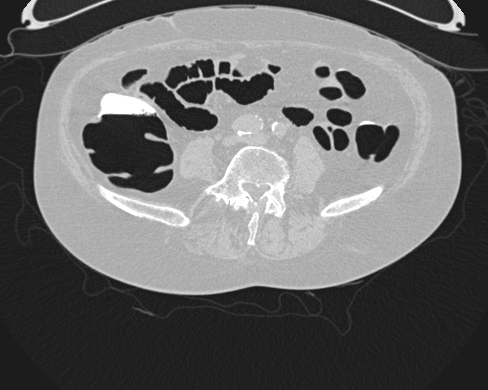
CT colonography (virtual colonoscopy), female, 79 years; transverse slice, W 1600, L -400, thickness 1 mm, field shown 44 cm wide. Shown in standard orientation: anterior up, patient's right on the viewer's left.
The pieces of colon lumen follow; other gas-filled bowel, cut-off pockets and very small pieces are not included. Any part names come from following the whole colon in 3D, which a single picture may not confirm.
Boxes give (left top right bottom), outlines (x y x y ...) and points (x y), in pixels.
Position: prone, as the fluid layers on the front side.
The slice lies about 1 cm below the top of the iliac crests. 3 separate pieces of colon lumen.
| Part | Side | Place | Width | Content |
| --- | --- | --- | --- | --- |
| cecum near the ascending colon | on the patient's right | (83 93 172 191) | 4.5 cm | about 15% fluid, tagged bright, near 840 HU, up to 21 mm deep, fluid at (100 93 154 115) |
| sigmoid colon near the descending colon | on the patient's left | outline (343 71 348 72 352 76 360 80 364 88 364 91 360 96 356 98 351 97 346 92 342 83 337 78 336 75 336 73) | 1.6 cm | filled with gas |
| sigmoid-descending junction | on the patient's left | (356 125 398 161) | 2.5 cm | gas-filled; some tagged residue lies along the wall |